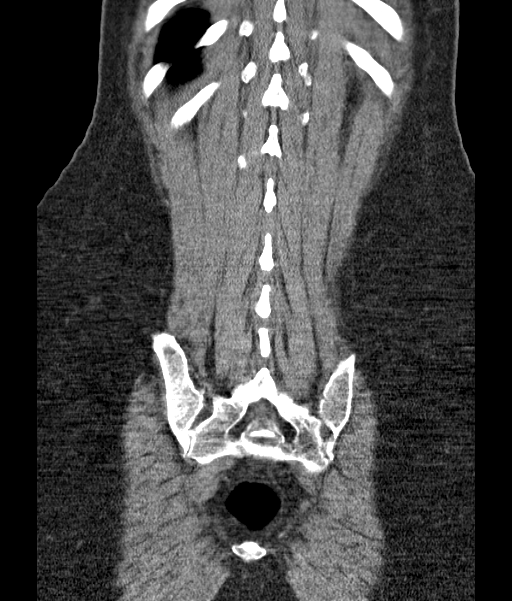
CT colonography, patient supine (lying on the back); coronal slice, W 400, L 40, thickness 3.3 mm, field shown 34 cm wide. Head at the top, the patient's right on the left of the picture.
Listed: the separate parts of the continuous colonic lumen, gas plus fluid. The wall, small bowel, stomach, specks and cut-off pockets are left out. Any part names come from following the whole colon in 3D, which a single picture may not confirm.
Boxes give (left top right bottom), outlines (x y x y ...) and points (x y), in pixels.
Colon lumen: one piece.
Rectum, near the midline, at (232 487 273 521): 2.1 cm wide, gas-filled, no fluid.